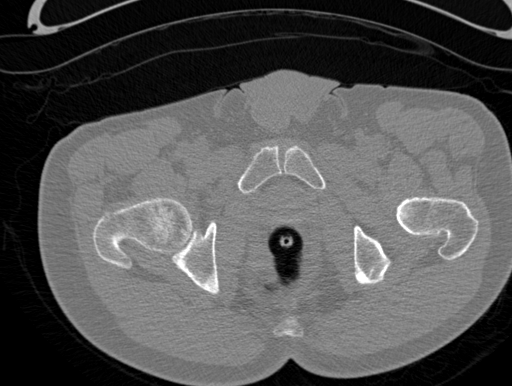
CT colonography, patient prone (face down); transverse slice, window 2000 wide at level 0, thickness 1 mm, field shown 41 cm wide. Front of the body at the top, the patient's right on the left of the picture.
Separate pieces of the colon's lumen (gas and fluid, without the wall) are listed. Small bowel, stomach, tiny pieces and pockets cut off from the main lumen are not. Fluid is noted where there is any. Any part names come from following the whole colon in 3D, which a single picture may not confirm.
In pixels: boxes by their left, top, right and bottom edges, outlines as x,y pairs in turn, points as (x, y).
The slice lies about 18 cm below the top of the iliac crests. The open lumen of the colon shows in one place.
1. Rectum, near the midline: outline (282,228,291,229,300,238,300,248,295,257,291,258,296,261,294,263,296,264,294,266,296,268,294,270,296,271,290,276,282,276,280,274,278,271,279,270,277,269,279,263,276,259,278,257,275,256,270,246,270,240,273,234); 2.3 cm wide.